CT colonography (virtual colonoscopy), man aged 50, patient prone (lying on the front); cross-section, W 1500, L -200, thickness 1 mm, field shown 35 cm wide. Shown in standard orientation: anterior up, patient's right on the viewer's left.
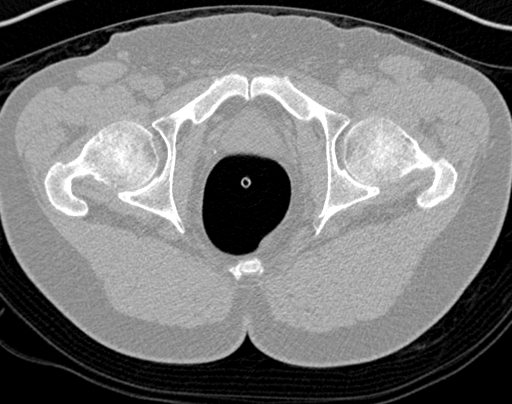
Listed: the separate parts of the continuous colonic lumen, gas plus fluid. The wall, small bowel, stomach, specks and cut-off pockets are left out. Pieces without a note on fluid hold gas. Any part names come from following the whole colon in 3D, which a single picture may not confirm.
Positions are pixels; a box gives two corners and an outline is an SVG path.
Level: about 14 cm below the top of the iliac crests. One piece of colon lumen.
1. Rectum, near the midline: x1=203 y1=156 x2=290 y2=254; 5.7 cm wide.
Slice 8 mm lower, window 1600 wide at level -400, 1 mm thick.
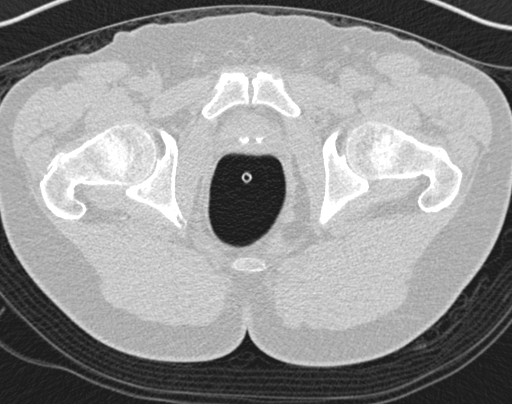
One piece of colon lumen.
1. Rectum, near the midline: x1=209 y1=155 x2=284 y2=245; 5.0 cm wide.
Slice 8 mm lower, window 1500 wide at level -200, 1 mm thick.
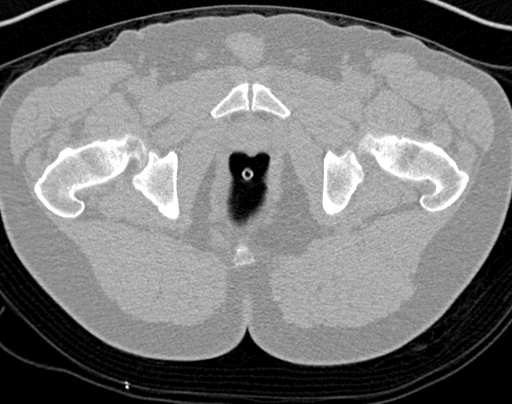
The open lumen of the colon shows in one place.
1. Rectum, near the midline: outline M239 153L250 158L265 154L268 156V161L261 177L264 188L260 201L253 210L251 209L245 213L247 214L243 216L245 217L237 213L235 215L239 218H235V211L237 210L233 208L234 204L232 202L235 183L230 168V157L232 154Z; 2.0 cm wide.